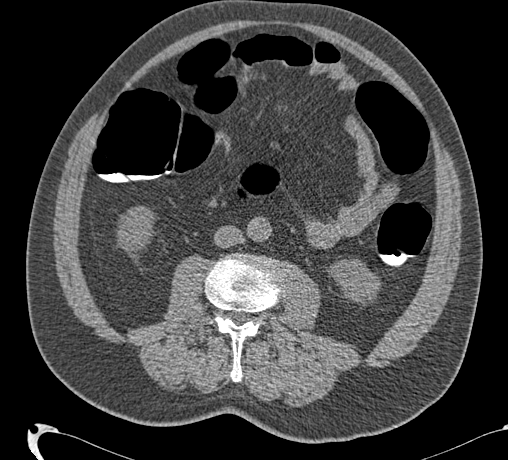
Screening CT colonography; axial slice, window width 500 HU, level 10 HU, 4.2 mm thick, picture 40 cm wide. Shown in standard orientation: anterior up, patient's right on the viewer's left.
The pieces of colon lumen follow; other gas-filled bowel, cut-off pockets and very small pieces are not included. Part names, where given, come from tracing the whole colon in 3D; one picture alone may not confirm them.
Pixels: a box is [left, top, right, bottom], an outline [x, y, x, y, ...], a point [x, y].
Position: supine (face up), as the fluid layers on the posterior side.
Height: about 4 cm above the iliac crests. Colon lumen: 7 pieces.
Ascending colon, on the patient's right, at [94, 89, 179, 180]: 5.4 cm wide, 5% of it is fluid, tagged (1020 HU), up to 9 mm deep, fluid at [101, 169, 155, 180]. Cecum-ascending junction, on the patient's right, at [176, 117, 211, 170]: 2.3 cm wide, no fluid. Transverse colon, on the patient's right, at [179, 40, 226, 81]: 2.3 cm wide, filled with gas. Transverse colon, near the midline, at [197, 78, 235, 111]: 2.3 cm wide, filled with gas. Sigmoid colon, near the midline, at [243, 168, 276, 192]: 1.8 cm wide, gas only. Sigmoid colon, on the patient's left, at outline [370, 83, 382, 83, 392, 88, 413, 107, 425, 124, 425, 155, 422, 162, 410, 171, 399, 172, 389, 165, 379, 140, 360, 111, 358, 92]: 3.8 cm wide, no fluid. Descending colon, on the patient's left, at [379, 204, 430, 265]: 3.6 cm wide, about 10% fluid, tagged bright, near 980 HU, up to 12 mm deep, fluid at [380, 251, 411, 265].